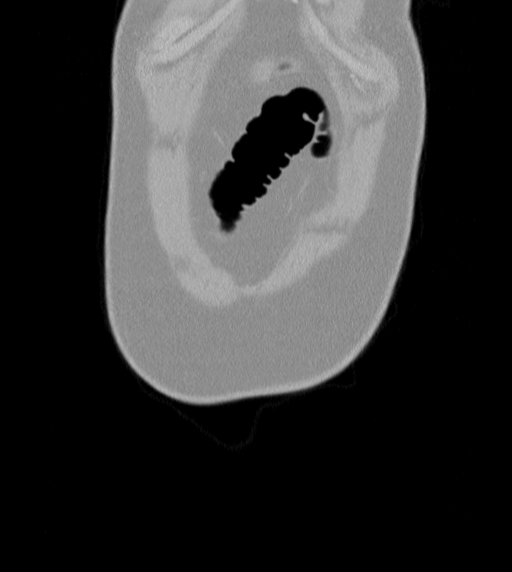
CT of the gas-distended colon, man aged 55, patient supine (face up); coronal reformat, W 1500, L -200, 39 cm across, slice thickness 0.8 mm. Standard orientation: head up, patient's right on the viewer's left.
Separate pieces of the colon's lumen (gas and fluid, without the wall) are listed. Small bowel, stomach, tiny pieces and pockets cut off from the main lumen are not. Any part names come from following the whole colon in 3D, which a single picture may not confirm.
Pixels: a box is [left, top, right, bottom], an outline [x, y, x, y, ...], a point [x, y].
The open lumen of the colon shows in 2 places.
Transverse colon, near the midline, at outline [299, 88, 314, 92, 324, 107, 316, 120, 305, 111, 301, 113, 302, 119, 313, 125, 310, 140, 296, 153, 283, 153, 288, 161, 278, 167, 276, 177, 266, 175, 269, 182, 262, 183, 265, 192, 250, 203, 242, 202, 237, 217, 225, 227, 211, 197, 214, 182, 225, 165, 235, 161, 232, 151, 247, 134, 248, 124, 260, 116, 263, 105, 272, 97, 285, 96]: 3.6 cm wide, no fluid. Transverse colon, on the patient's left, at [313, 136, 328, 155]: 0.9 cm wide, filled with gas.